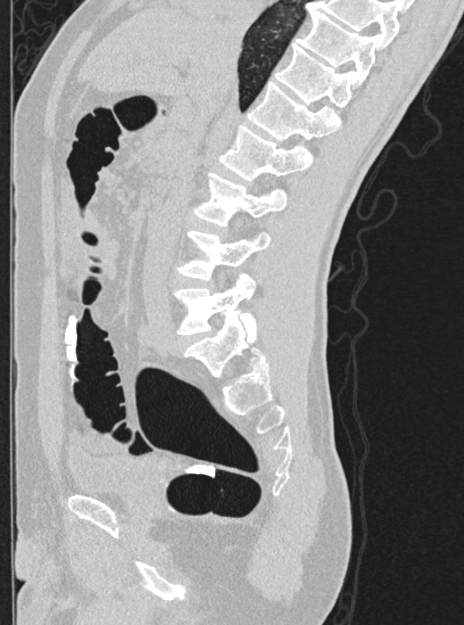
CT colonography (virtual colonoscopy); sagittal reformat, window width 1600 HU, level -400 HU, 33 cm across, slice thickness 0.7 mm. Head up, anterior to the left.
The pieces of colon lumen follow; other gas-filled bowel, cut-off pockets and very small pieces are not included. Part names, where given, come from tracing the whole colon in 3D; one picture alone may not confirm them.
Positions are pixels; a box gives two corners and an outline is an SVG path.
Position: prone (lying on the front), as the fluid layers on the front side.
The plane lies 2 cm right of the midline. Colon lumen: 8 pieces.
Transverse colon at outline M86 309L92 322L107 334L102 339L112 349L116 369L106 371L104 376L116 373L119 382L115 386L121 387L124 400L118 403L120 408L124 406V418L105 432L92 426V419L77 401L74 385L80 379L72 378L70 370H75L80 362L67 356V347L71 345L66 342V330L70 320L80 323Z: 2.7 cm wide, about 10% fluid, tagged (1920 HU), up to 9 mm deep, fluid at x1=66 y1=319 x2=78 y2=361 and x1=70 y1=369 x2=78 y2=379. Transverse colon at outline M97 108L110 110L120 131L116 138L118 147L103 148L105 153L113 156L112 160L96 172L93 193L81 207L67 161L74 141L79 140L76 136L78 124L88 114L94 117V110Z: 2.4 cm wide, gas only. Transverse colon at x1=82 y1=233 x2=96 y2=244: 0.7 cm wide, filled with gas. Transverse colon at x1=83 y1=280 x2=100 y2=304: 1.1 cm wide, gas-filled, no fluid. Transverse colon at x1=113 y1=422 x2=130 y2=441: 0.9 cm wide, filled with gas. Transverse colon at x1=114 y1=96 x2=155 y2=129: 2.1 cm wide, no fluid. Rectum near the sigmoid colon at outline M149 368L166 372L200 390L218 415L250 446L257 469L249 471L154 445L142 429L136 399L137 378Z: 4.8 cm wide, filled with gas. Rectum at x1=167 y1=468 x2=260 y2=516: 3.1 cm wide, about 5% fluid, tagged (1860 HU), up to 20 mm deep, fluid at x1=188 y1=468 x2=215 y2=477.